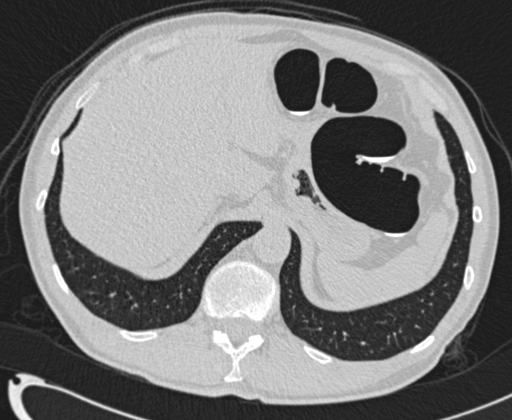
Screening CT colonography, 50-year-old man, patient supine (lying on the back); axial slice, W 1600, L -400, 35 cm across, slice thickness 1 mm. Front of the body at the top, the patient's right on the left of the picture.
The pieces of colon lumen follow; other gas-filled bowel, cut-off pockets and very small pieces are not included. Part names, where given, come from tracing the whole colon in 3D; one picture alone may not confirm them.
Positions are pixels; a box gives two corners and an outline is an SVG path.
The slice lies about 13 cm above the iliac crests. 3 separate pieces of colon lumen.
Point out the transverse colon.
On the patient's left, x1=275 y1=49 x2=318 y2=115, 3.0 cm wide, under 5% fluid, tagged (690 HU), up to 3 mm deep, fluid at x1=292 y1=111 x2=306 y2=115; splenic flexure running into the transverse colon, on the patient's left, x1=311 y1=116 x2=419 y2=236, 3.8 cm wide, a little fluid, tagged bright, near 850 HU, up to 5 mm deep, fluid at x1=365 y1=155 x2=392 y2=162 and x1=385 y1=232 x2=404 y2=236; on the patient's left, x1=322 y1=58 x2=376 y2=112, 3.1 cm wide, no fluid.